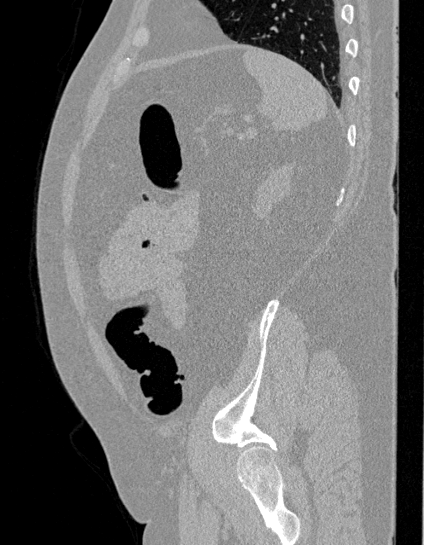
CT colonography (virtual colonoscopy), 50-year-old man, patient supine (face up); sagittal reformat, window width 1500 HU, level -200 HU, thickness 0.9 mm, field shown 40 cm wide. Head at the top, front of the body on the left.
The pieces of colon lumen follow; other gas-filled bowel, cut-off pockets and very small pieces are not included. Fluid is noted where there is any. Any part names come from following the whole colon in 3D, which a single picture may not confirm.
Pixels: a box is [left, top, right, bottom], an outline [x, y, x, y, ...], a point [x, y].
The plane lies 11 cm left of the midline. The open lumen of the colon shows in 2 places.
1. Sigmoid colon near the descending colon: outline [135, 307, 141, 307, 145, 312, 141, 317, 142, 323, 132, 332, 137, 335, 144, 333, 149, 343, 169, 351, 176, 366, 175, 373, 183, 376, 173, 380, 174, 385, 180, 386, 181, 400, 165, 414, 155, 413, 149, 408, 148, 404, 154, 398, 145, 396, 142, 390, 141, 378, 148, 376, 151, 370, 145, 368, 140, 373, 129, 367, 106, 337, 108, 323, 113, 317, 122, 310]; 2.9 cm wide.
2. Descending colon: [140, 105, 181, 187]; 3.5 cm wide.